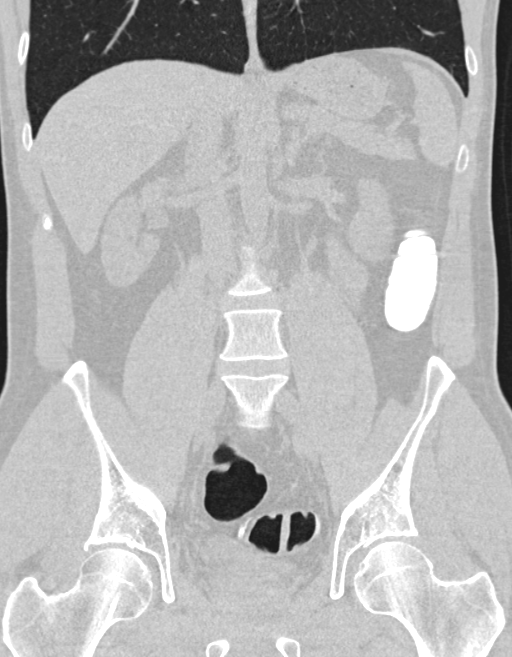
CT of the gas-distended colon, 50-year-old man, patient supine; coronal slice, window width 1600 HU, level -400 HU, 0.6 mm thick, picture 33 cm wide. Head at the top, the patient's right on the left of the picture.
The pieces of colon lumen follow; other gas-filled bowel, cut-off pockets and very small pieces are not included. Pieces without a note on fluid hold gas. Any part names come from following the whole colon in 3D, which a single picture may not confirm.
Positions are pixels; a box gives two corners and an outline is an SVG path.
4 separate pieces of colon lumen.
1. Rectosigmoid region, near the midline: outline M224 447L238 460L251 463L256 474L262 475L265 481V491L256 504L228 520L212 516L205 506L207 476L211 471L226 472L233 461H217L215 452Z; 2.9 cm wide.
2. Sigmoid colon, near the midline: x1=249 y1=515 x2=281 y2=551; 1.7 cm wide.
3. Sigmoid colon, on the patient's left: outline M298 512L305 520L307 519L310 513L313 517L315 525L317 521V526H314L312 534L307 540L296 542L289 550L288 542L291 532V516L294 513Z; 1.4 cm wide; gas, with bright residue at its wall.
4. Descending colon, on the patient's left: x1=385 y1=229 x2=436 y2=330; 2.7 cm wide; filled with fluid, tagged (910 HU).